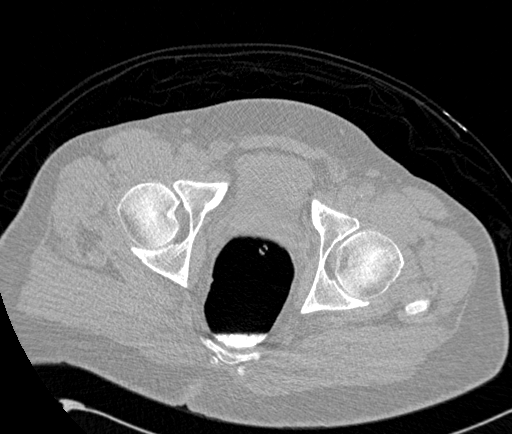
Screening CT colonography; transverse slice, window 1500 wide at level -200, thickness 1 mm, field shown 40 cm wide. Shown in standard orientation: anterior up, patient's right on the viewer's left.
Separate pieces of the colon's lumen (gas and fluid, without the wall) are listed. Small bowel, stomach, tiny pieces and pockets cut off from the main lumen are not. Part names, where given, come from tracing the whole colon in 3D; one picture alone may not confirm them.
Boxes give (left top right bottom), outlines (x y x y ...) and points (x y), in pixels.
Position: supine (lying on the back), as the fluid layers on the back side.
Height: about 15 cm below the iliac crests. One piece of colon lumen.
1. Rectum, near the midline: (205 237 293 347); 6.0 cm wide; 10% of it is fluid, tagged bright, near 960 HU, up to 12 mm deep, fluid at (213 332 267 347).